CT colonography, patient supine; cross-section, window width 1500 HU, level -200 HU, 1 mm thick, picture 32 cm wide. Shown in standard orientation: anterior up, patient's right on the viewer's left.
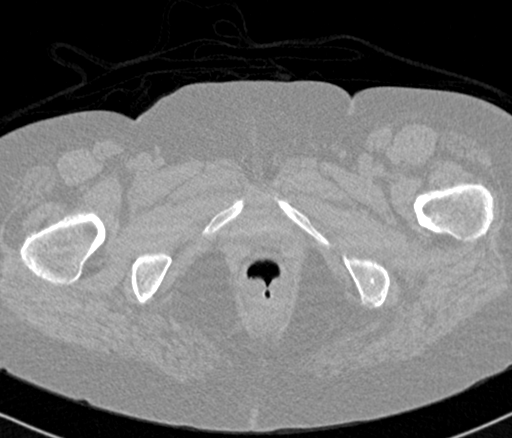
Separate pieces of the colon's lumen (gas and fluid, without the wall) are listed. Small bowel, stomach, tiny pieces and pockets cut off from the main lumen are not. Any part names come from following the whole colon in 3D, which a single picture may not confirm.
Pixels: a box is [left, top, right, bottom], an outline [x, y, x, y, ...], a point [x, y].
Level: about 17 cm below the top of the iliac crests. Colon lumen: one piece.
1. Rectum, near the midline: outline [265, 262, 276, 265, 278, 271, 278, 273, 270, 279, 267, 285, 264, 278, 260, 275, 248, 275, 248, 270, 251, 266, 257, 263]; 1.0 cm wide; gas-filled, no fluid.